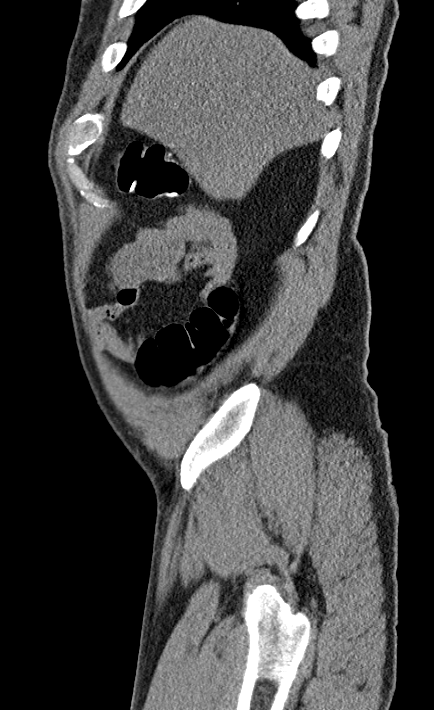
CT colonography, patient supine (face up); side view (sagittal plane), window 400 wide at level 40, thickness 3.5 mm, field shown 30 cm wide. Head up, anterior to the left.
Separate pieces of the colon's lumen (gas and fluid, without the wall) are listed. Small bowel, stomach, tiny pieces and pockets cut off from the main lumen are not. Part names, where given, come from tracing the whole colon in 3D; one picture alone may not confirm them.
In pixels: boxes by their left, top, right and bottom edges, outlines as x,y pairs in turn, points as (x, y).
The plane lies 12 cm right of the midline. 3 separate pieces of colon lumen.
1. Colon: outline (132,146,138,149,140,159,143,159,151,148,161,148,162,161,183,172,186,179,185,186,180,191,168,190,166,182,163,181,160,191,153,196,147,196,137,191,139,179,135,175,128,188,123,189,119,182,119,171); 2.1 cm wide; gas, with bright residue at its wall.
2. Colon: outline (204,308,216,316,225,332,211,355,174,380,152,382,143,377,138,369,140,350,145,342,152,340,161,355,157,335,171,325,181,327,191,351,197,351,187,324,200,335,202,331,192,322,191,316); 2.3 cm wide; gas-filled, no fluid.
3. Colon: (l=210, t=289, r=235, b=318); 1.5 cm wide; gas only.